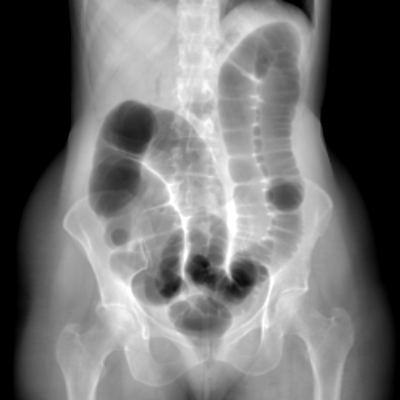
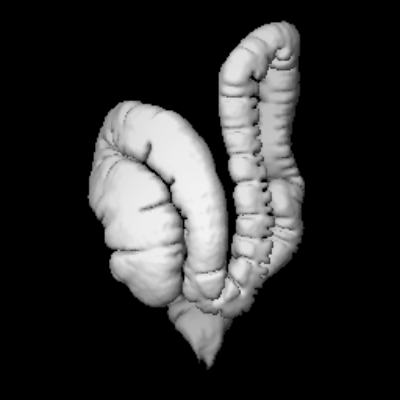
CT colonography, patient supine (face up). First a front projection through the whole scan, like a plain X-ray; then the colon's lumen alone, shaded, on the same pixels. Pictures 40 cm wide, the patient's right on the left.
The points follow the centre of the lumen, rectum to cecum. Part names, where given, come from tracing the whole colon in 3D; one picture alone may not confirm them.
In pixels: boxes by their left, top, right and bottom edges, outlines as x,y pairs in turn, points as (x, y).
Rectum: (210, 361) to (216, 326) to (191, 314) to (179, 306).
Rectosigmoid region: (179, 306) to (173, 286) to (171, 266).
Sigmoid colon: (171, 266) to (188, 237) to (214, 260) to (207, 277) to (194, 269) to (210, 280) to (231, 294) to (244, 284) to (244, 270) to (273, 256) to (291, 224).
Sigmoid-descending junction: (291, 224) to (286, 195) to (288, 185) to (280, 170).
Descending colon: (280, 170) to (273, 135) to (280, 98) to (279, 60).
Left colic (splenic) flexure: (279, 60) to (273, 38) to (245, 60).
Transverse colon: (245, 60) to (235, 92) to (239, 132) to (246, 170) to (254, 209) to (251, 247) to (245, 284) to (212, 295) to (204, 263) to (209, 228) to (200, 190) to (184, 154) to (159, 129) to (149, 130).
Hepatic flexure: (149, 130) to (132, 121) to (121, 137).
Ascending colon: (121, 137) to (113, 174) to (117, 188) to (122, 188).
Upper cecum or lowest ascending colon: (122, 188) to (141, 215).
Cecum: (141, 215) to (159, 249) to (158, 259).
The colon measures 162 cm along its middle. Lumen volume: 1,830 mL gas, 10 mL fluid. The lumen is widest in the cecum (5.0 cm). The splenic flexure is 13 cm and the hepatic flexure 5 cm above the iliac crests. The transverse colon reaches down to 12 cm below the iliac crests.